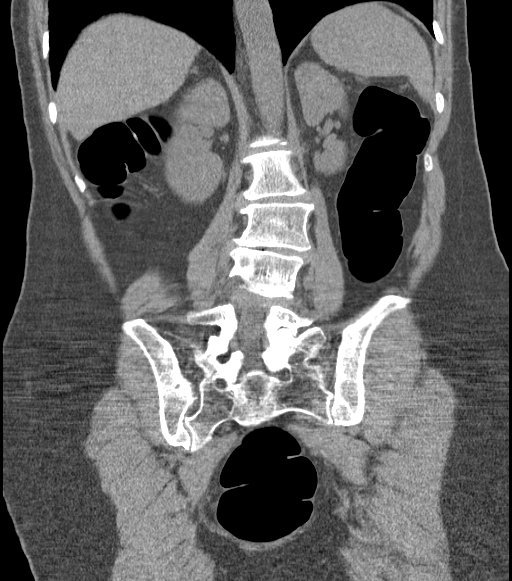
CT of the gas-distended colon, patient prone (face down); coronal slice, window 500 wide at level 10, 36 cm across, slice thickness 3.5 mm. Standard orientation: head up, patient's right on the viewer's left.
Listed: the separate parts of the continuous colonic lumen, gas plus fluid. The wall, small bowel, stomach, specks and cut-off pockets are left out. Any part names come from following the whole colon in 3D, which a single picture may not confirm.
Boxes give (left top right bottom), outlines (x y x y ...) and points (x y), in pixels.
5 separate pieces of colon lumen.
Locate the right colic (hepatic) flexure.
On the patient's right, (79 123 143 183), 3.0 cm wide, no fluid; on the patient's right, outline (136 119 138 119 139 121 141 121 149 127 158 143 158 147 156 150 150 150 146 148 143 145 138 134 128 123 128 121 135 121), 1.0 cm wide, gas-filled, no fluid.
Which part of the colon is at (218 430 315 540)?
Rectum near the sigmoid colon, 4.2 cm wide, gas-filled, no fluid.
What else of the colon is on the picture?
Ascending colon near the right colic (hepatic) flexure, on the patient's right, (103 188 118 196), 0.6 cm wide, no fluid.
Descending colon running into the left colic (splenic) flexure, on the patient's left, outline (368 88 410 101 417 116 427 122 428 132 422 147 413 155 413 178 398 205 370 210 372 214 397 211 401 243 385 272 363 279 352 270 351 259 343 248 338 199 363 143 386 131 381 125 364 134 356 129 356 110), 4.2 cm wide, gas only.